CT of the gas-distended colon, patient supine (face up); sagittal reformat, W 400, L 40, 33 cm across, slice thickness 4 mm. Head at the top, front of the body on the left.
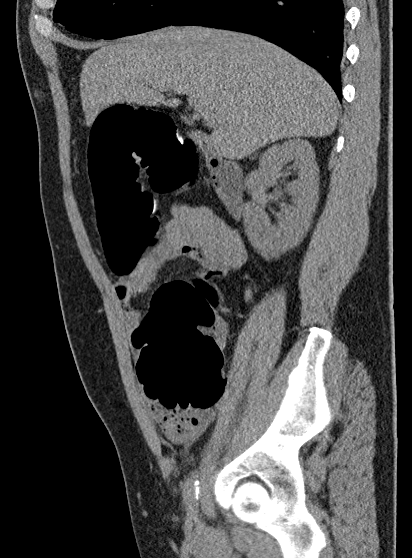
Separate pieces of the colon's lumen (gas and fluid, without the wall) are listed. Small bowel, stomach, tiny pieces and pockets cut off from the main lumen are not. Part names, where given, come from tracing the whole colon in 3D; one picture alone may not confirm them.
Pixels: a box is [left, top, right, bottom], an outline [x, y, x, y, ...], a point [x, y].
The plane lies 7 cm right of the midline. Colon lumen: 3 pieces.
Colon at outline [118, 106, 129, 107, 132, 112, 143, 109, 146, 117, 150, 111, 166, 116, 175, 127, 174, 140, 181, 146, 186, 144, 194, 155, 188, 179, 171, 189, 158, 190, 148, 172, 152, 165, 144, 166, 144, 156, 136, 150, 130, 152, 136, 167, 133, 182, 141, 194, 150, 198, 155, 211, 147, 218, 156, 226, 136, 260, 123, 273, 112, 267, 105, 250, 89, 170, 94, 125, 102, 113]: 4.0 cm wide, under 5% fluid, up to 6 mm deep, fluid at [149, 206, 155, 214]. Colon at [133, 281, 223, 406]: 5.8 cm wide, filled with gas. Colon at [198, 284, 213, 298]: 0.5 cm wide, filled with gas.